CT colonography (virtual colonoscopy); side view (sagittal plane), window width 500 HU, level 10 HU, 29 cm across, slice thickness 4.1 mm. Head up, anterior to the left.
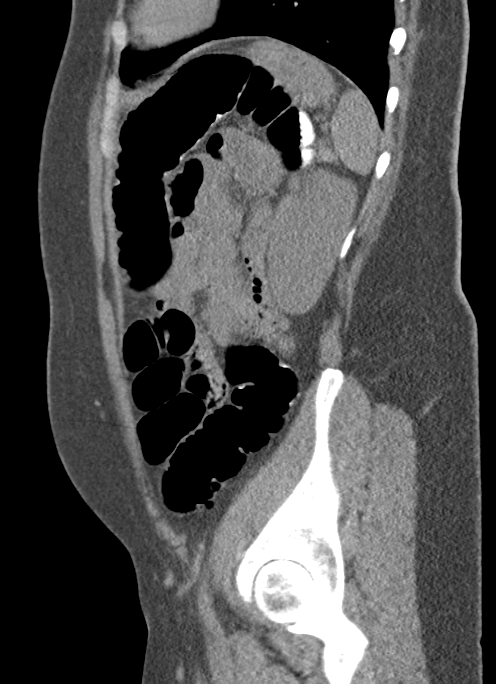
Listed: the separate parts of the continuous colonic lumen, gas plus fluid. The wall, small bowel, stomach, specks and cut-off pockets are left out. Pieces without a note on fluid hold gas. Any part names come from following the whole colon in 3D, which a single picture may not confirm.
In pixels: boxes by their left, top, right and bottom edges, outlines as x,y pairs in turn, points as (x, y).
The fluid lies against the posterior wall of the bowel, so the patient is supine (face up).
The plane lies 9 cm left of the midline. Colon lumen: 5 pieces.
1. Left colic (splenic) flexure running into the transverse colon: outline (210,56,238,57,247,60,249,67,230,107,216,111,200,136,178,154,174,166,160,171,156,179,165,212,168,260,152,278,140,280,121,262,124,250,120,240,127,232,117,223,114,191,122,183,118,174,124,153,122,131,129,115,183,68); 3.6 cm wide.
2. Sigmoid-descending junction: outline (244,348,258,348,273,356,278,369,293,375,294,394,286,401,285,410,277,414,277,428,264,431,263,444,247,451,241,444,235,446,243,457,235,473,222,480,209,475,204,483,209,496,190,507,171,507,164,483,179,446,202,431,208,416,224,407,243,411,244,405,232,398,234,390,257,385,254,380,233,381,229,377,231,352); 2.7 cm wide.
3. Descending colon running into the left colic (splenic) flexure: outline (256,68,259,68,260,70,265,72,270,79,270,85,250,110,242,111,239,107,241,97,247,89); 1.1 cm wide.
4. Descending colon running into the left colic (splenic) flexure: outline (275,89,278,89,279,92,285,96,287,104,275,115,272,116,268,121,262,122,260,119,256,118,255,112); 1.1 cm wide.
5. Descending colon near the left colic (splenic) flexure: (l=269, t=108, r=311, b=148); 2.0 cm wide; about 30% fluid, tagged bright, near 540 HU, up to 9 mm deep, fluid at (l=297, t=111, r=311, b=146).